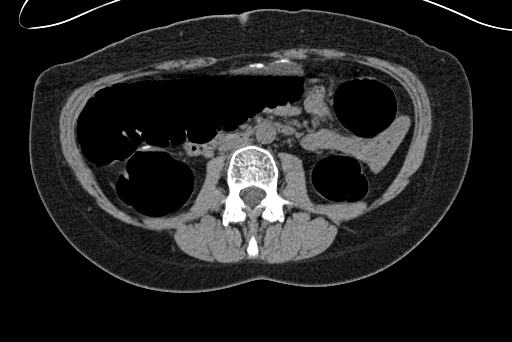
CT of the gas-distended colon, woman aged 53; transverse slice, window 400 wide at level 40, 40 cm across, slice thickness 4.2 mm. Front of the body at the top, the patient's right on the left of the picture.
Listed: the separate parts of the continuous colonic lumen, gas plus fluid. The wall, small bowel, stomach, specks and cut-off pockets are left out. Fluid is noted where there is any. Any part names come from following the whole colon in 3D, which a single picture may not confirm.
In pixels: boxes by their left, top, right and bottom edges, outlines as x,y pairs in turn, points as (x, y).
Position: prone (face down), as the fluid layers on the front side.
Height: about 5 cm above the iliac crests. 5 separate pieces of colon lumen.
1. Transverse colon near the right colic (hepatic) flexure, on the patient's right: outline (276,57,296,64,302,81,296,96,273,106,265,104,233,128,215,127,213,136,204,141,191,140,184,128,182,141,172,143,169,137,164,145,143,139,144,132,137,127,133,129,139,138,136,143,122,128,120,136,134,149,121,159,115,157,106,162,92,160,83,149,91,149,94,144,90,139,80,141,79,118,89,101,102,90,143,82,225,78); 4.5 cm wide; about 10% fluid, not tagged, about 10 HU, up to 17 mm deep, fluid at (l=236, t=57, r=300, b=78).
2. Ascending colon, on the patient's right: (l=119, t=177, r=128, b=201); 0.7 cm wide.
3. Ascending colon near the right colic (hepatic) flexure, on the patient's right: (l=128, t=153, r=192, b=214); 4.2 cm wide.
4. Descending colon, on the patient's left: (l=313, t=157, r=366, b=200); 3.0 cm wide.
5. Transverse colon, on the patient's left: (l=336, t=81, r=395, b=133); 3.7 cm wide.